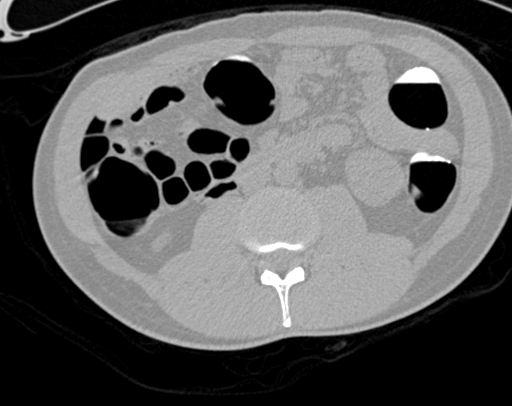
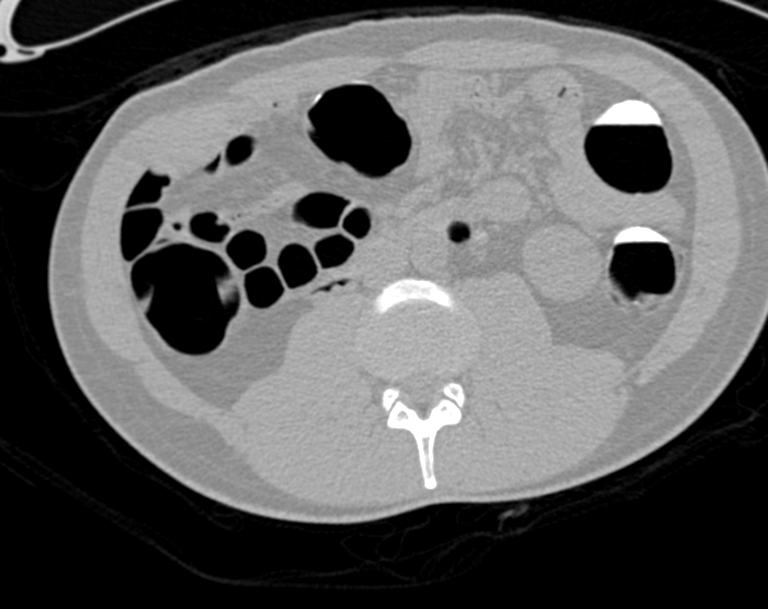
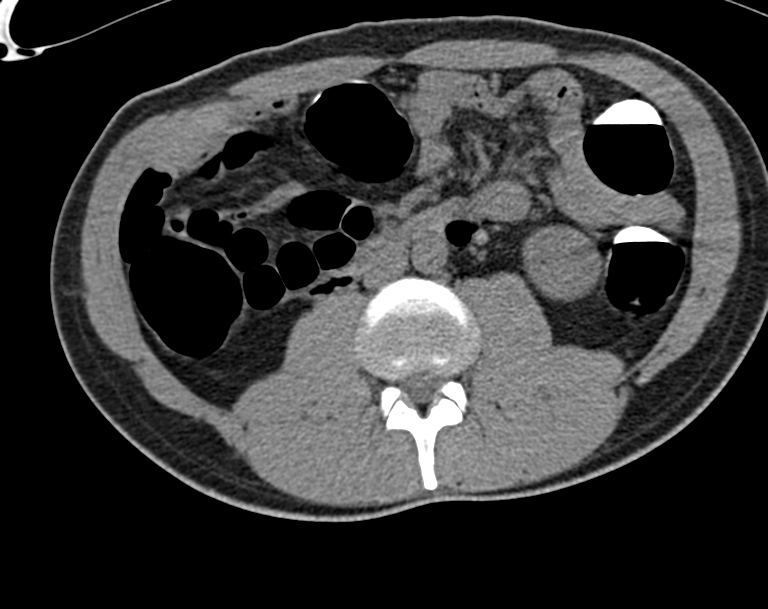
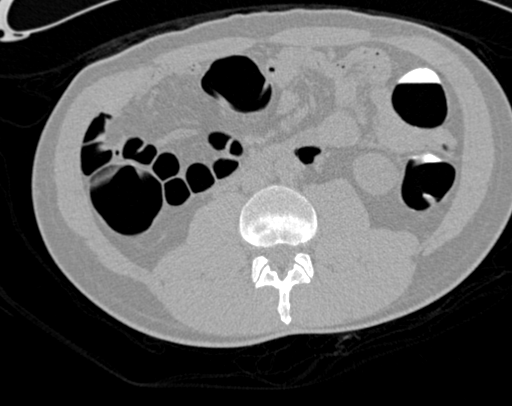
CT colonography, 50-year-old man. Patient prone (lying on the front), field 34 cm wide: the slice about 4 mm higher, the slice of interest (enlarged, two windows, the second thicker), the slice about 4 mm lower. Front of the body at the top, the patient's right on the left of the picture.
The slice lies about 6 cm above the top of the iliac crests.
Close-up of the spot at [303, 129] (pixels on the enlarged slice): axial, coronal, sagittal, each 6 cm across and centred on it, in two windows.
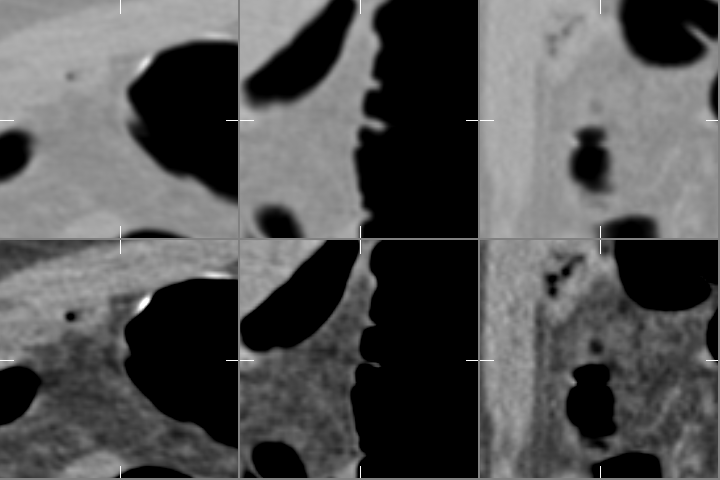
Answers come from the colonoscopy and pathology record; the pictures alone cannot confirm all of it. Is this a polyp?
Likely a fold or residue; no polyp is recorded here or elsewhere in this colon.